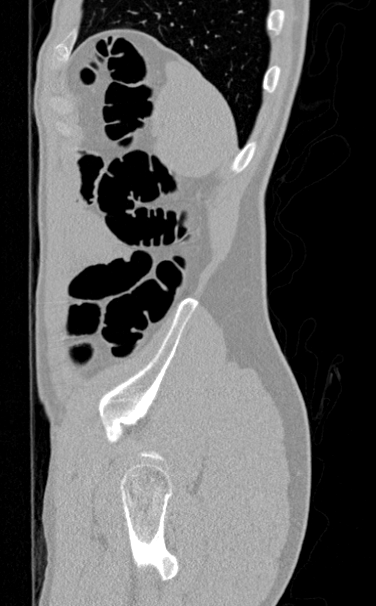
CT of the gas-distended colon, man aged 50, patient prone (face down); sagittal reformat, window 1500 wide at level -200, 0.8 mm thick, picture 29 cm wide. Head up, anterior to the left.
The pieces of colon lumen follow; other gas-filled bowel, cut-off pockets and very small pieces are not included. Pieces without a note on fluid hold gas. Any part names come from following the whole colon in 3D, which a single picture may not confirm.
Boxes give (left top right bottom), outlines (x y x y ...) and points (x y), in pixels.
The plane lies 12 cm left of the midline. Colon lumen: 6 pieces.
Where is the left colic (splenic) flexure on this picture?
(81 69 94 83), 1.0 cm wide; (96 40 107 55), 0.7 cm wide; descending colon running into the left colic (splenic) flexure, (108 38 145 83), 2.3 cm wide.
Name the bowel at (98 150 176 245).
Descending colon, 2.5 cm wide.
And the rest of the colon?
Descending colon near the sigmoid colon, outline (162 261 170 261 181 276 171 303 155 321 150 319 148 310 143 309 147 321 145 328 129 329 131 333 141 334 141 337 128 353 119 356 113 354 112 347 120 345 108 341 102 334 103 328 108 326 104 322 108 304 113 299 131 294 149 279 155 280 167 292 169 289 156 273), 2.6 cm wide.
Descending colon near the left colic (splenic) flexure, (103 82 151 139), 2.5 cm wide.